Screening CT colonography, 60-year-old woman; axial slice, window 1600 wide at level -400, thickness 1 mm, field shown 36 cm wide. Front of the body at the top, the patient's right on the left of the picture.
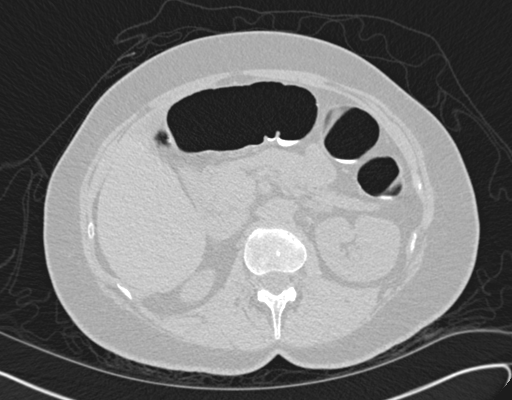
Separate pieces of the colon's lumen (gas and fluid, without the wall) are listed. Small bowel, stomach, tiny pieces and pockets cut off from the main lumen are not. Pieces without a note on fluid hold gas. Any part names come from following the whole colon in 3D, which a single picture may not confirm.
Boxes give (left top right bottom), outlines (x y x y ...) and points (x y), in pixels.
Patient supine (face up): fluid settles along the posterior wall.
Level: about 10 cm above the iliac crests. Colon lumen: 3 pieces.
1. Loop of colon, near the midline: (167 82 316 151); 4.4 cm wide; a little fluid, tagged (1010 HU), fluid at (266 135 297 145).
2. Loop of colon, on the patient's left: (325 108 378 163); 3.0 cm wide; fluid fills about 5%, contrast-tagged, about 680 HU, up to 5 mm deep, fluid at (335 157 355 163).
3. Loop of colon, on the patient's left: (358 158 398 195); 2.3 cm wide.